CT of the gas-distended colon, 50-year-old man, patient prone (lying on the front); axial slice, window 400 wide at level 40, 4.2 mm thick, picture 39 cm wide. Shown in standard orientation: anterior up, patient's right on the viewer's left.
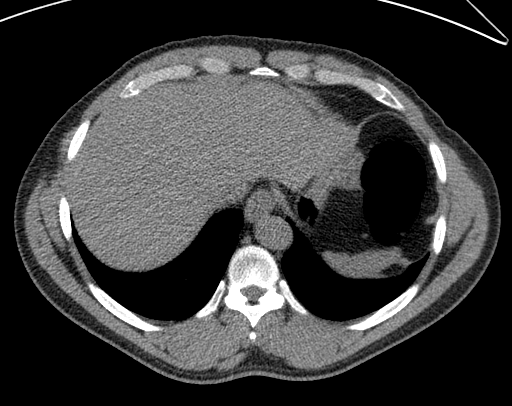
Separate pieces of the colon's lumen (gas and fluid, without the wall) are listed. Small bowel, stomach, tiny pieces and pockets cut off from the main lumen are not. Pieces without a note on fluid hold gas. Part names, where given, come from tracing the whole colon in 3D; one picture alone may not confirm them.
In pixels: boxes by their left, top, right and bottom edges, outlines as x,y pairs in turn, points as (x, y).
The slice lies about 22 cm above the top of the iliac crests. One piece of colon lumen.
Splenic flexure, on the patient's left, at (l=362, t=144, r=424, b=230): 4.4 cm wide.